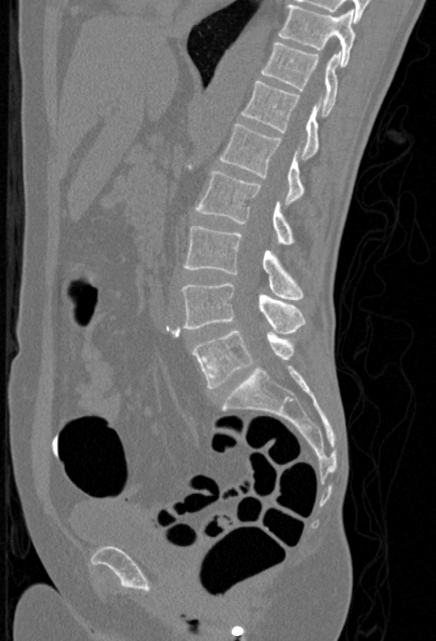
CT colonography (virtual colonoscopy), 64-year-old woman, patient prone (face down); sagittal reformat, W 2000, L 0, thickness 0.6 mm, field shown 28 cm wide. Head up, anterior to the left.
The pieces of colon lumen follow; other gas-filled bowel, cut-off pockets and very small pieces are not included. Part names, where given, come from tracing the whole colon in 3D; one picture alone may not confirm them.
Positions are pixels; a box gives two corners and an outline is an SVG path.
The plane lies in the midline. The open lumen of the colon shows in 7 places.
1. Transverse colon: x1=52 y1=416 x2=126 y2=496; 3.8 cm wide; a little fluid, tagged bright, near 980 HU, up to 5 mm deep, fluid at x1=52 y1=435 x2=59 y2=456.
2. Transverse colon near the right colic (hepatic) flexure: x1=70 y1=282 x2=96 y2=324; 1.4 cm wide; gas only.
3. Rectum: outline M240 527H256L264 532L281 547L283 559L236 581L222 593L213 594L202 583L203 562L219 541Z; 3.0 cm wide; no fluid.
4. Sigmoid colon: x1=217 y1=416 x2=241 y2=430; 0.7 cm wide; no fluid.
5. Sigmoid colon near the rectum: outline M261 416L279 421L295 437L299 446V451L295 458L281 464L272 458L269 450L276 443L277 439L274 436L256 448L248 443L246 437L250 424L252 420Z; 1.6 cm wide; filled with gas.
6. Rectum: outline M270 509L280 511L282 514L302 522L301 533L294 545H288L285 543L273 531L270 530L267 525L264 524V517L266 512Z; 1.6 cm wide; filled with gas.
7. Rectosigmoid region: x1=277 y1=462 x2=315 y2=516; 2.3 cm wide; no fluid.